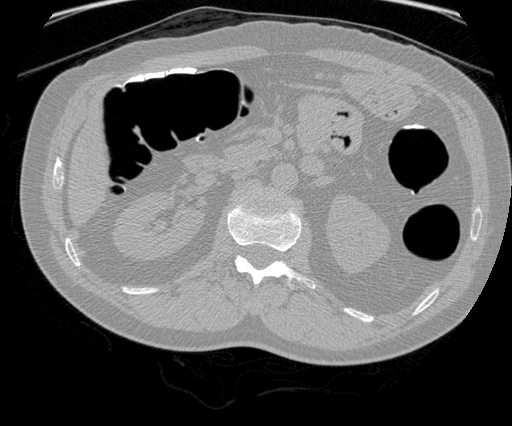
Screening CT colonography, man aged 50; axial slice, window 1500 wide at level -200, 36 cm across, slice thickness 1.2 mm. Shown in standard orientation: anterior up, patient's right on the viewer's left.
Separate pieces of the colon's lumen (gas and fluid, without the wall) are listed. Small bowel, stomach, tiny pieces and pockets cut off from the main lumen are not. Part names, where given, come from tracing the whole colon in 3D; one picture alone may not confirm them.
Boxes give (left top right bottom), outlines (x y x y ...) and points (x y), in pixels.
The fluid lies against the anterior wall of the bowel, so the patient is prone (face down).
Height: about 11 cm above the iliac crests. Colon lumen: 3 pieces.
Loop of colon, on the patient's right, at outline (175 68 193 68 199 74 233 74 239 87 235 117 219 128 206 126 185 139 179 139 171 129 169 133 176 144 164 150 152 147 136 123 131 131 138 138 137 143 148 150 150 160 134 162 142 168 135 176 116 175 114 178 122 182 113 180 104 120 105 97 120 84 124 93 124 82 131 77): 4.4 cm wide, about 5% fluid, contrast-tagged, about 1070 HU, fluid at (124 68 198 84). Loop of colon, on the patient's left, at (389 129 447 191): 3.8 cm wide, gas, with bright residue at its wall. Loop of colon, on the patient's left, at (403 205 458 259): 3.5 cm wide, filled with gas.
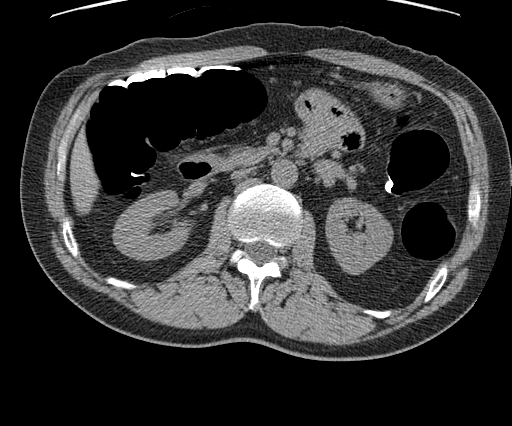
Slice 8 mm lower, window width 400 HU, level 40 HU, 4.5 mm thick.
The open lumen of the colon shows in 3 places.
Loop of colon, on the patient's right, at outline (220 65 240 68 259 83 264 94 260 110 244 118 239 103 237 123 225 125 212 134 205 133 198 118 193 135 179 137 174 146 166 149 157 148 144 133 142 141 154 152 151 165 142 171 131 169 131 177 121 180 131 184 126 189 106 189 91 143 90 127 97 126 92 111 102 105 100 96 107 85 149 71 198 71): 4.8 cm wide, about 10% fluid, contrast-tagged, about 1060 HU, fluid at (214 65 241 72) and outline (209 66 212 69 207 70 201 78 194 79 184 74 172 74 167 78 157 80 150 79 149 81 147 80 138 83 133 82 129 85 127 90 126 88 125 90 119 86 107 87 110 82 118 80 124 81 130 76 138 73 169 70 174 68 191 68 198 71). Loop of colon, on the patient's left, at (389 132 447 193): 2.9 cm wide, gas, with bright residue at its wall. Loop of colon, on the patient's left, at (403 204 453 257): 3.1 cm wide, gas only.
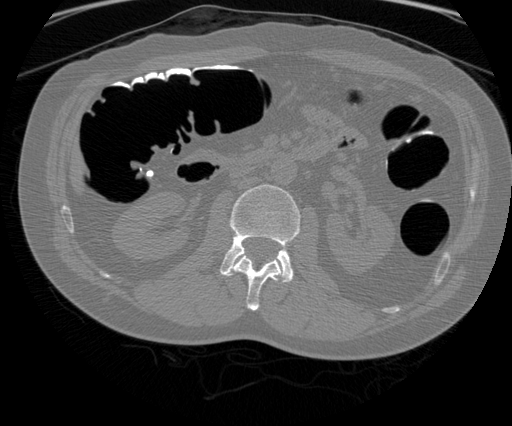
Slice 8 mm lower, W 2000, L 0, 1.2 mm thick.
4 separate pieces of colon lumen.
Loop of colon, on the patient's right, at outline (213 65 243 68 263 92 266 84 269 101 263 98 257 121 222 132 215 118 214 131 200 134 189 109 190 130 179 126 189 141 176 128 177 153 174 142 154 143 147 161 129 161 138 170 134 179 148 186 138 197 111 200 86 182 91 171 81 148 82 119 96 115 93 105 106 101 102 93 108 84): 4.7 cm wide, 5% of it is fluid, tagged bright, near 1050 HU, fluid at (203 65 240 71) and outline (172 68 185 68 191 71 193 70 194 72 192 71 188 77 185 75 171 75 168 81 166 82 159 79 150 79 147 83 136 83 131 91 122 86 110 86 108 84 118 81 129 83 133 79 144 76 148 73 162 73). Loop of colon, on the patient's left, at outline (400 106 409 106 418 113 408 127 409 129 423 117 426 117 428 122 424 127 417 130 409 132 408 129 399 136 387 138 383 131 383 122 386 116 394 108): 1.7 cm wide, no fluid. Loop of colon, on the patient's left, at (388 136 448 188): 2.9 cm wide, gas, with bright residue at its wall. Loop of colon, on the patient's left, at (401 203 448 254): 3.1 cm wide, gas-filled, no fluid.